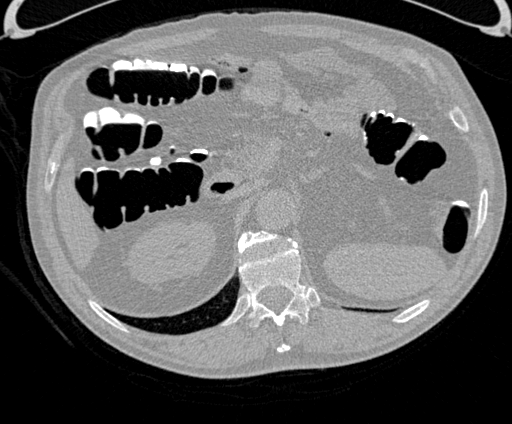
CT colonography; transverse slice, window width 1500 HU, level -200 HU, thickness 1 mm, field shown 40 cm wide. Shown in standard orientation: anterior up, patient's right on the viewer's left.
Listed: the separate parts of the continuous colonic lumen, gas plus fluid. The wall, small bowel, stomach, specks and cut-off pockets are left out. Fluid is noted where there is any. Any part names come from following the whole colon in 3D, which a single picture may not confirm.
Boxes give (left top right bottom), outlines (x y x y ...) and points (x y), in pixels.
Patient prone (face down): fluid settles along the front wall.
Height: about 12 cm above the iliac crests. The open lumen of the colon shows in 7 places.
Ascending colon near the hepatic flexure, on the patient's right, at outline (156 157 160 159 160 168 169 173 172 163 189 163 201 169 196 199 192 201 186 194 183 204 165 203 165 208 152 211 145 204 143 212 133 220 126 220 127 209 123 204 119 207 121 222 109 228 100 227 94 218 95 207 76 187 82 170 105 167 117 172 121 180 130 167 144 167): 3.1 cm wide, 5% of it is fluid, tagged bright, near 520 HU, fluid at (131 157 160 172) and (85 167 107 173). Transverse colon running into the hepatic flexure, on the patient's right, at outline (105 107 122 114 136 114 146 120 155 121 161 130 160 139 155 145 144 147 146 127 141 125 138 144 134 150 126 153 125 149 119 146 116 150 118 157 113 160 106 159 102 147 93 143 84 125 85 115): 3.0 cm wide, 35% of it is fluid, tagged (810 HU), up to 17 mm deep, fluid at (84 107 156 128). Transverse colon, on the patient's right, at (87 59 215 105): 2.8 cm wide, about 25% fluid, contrast-tagged, about 780 HU, up to 15 mm deep, fluid at (114 59 214 77). Hepatic flexure, on the patient's right, at (191 154 205 161): 0.6 cm wide, gas-filled; some tagged residue lies along the wall. Transverse colon, on the patient's left, at (365 110 411 164): 3.0 cm wide, about 10% fluid, tagged (690 HU), fluid at (369 110 406 123). Transverse colon, on the patient's left, at outline (419 136 426 136 428 143 434 142 438 144 443 150 445 157 439 166 431 168 422 179 411 183 404 176 398 176 395 171 397 163 418 141): 2.3 cm wide, fluid fills about 5%, contrast-tagged, about 1100 HU, up to 5 mm deep, fluid at (418 136 428 141). Descending colon, on the patient's left, at (443 201 467 252): 1.8 cm wide, about 10% fluid, contrast-tagged, about 930 HU, up to 6 mm deep, fluid at (453 201 467 208).